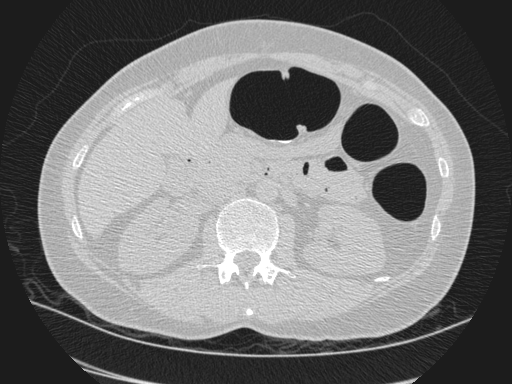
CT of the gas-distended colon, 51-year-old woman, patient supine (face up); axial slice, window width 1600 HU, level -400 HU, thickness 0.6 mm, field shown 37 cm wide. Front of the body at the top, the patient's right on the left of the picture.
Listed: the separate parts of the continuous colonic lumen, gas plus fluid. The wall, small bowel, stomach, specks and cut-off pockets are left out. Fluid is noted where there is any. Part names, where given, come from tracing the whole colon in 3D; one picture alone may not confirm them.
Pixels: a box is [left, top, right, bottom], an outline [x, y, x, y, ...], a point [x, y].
Level: about 10 cm above the iliac crests. 3 separate pieces of colon lumen.
| Part | Side | Place | Width |
| --- | --- | --- | --- |
| transverse colon | on the patient's left | [230, 67, 339, 142] | 4.3 cm |
| transverse colon near the splenic flexure | on the patient's left | [342, 104, 397, 160] | 3.6 cm |
| descending colon | on the patient's left | [373, 164, 425, 220] | 3.6 cm |